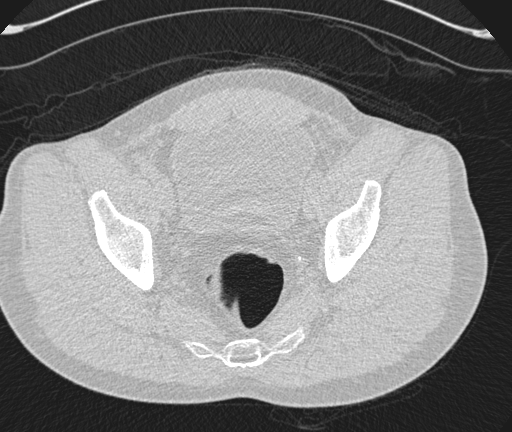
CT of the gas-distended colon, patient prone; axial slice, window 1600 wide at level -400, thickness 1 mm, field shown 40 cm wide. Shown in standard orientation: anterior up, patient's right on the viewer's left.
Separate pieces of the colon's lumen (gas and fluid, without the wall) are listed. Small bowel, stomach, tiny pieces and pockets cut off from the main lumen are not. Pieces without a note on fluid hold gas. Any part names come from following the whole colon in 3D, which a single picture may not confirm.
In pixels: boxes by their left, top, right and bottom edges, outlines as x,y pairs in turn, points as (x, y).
Level: about 12 cm below the iliac crests. The open lumen of the colon shows in one place.
1. Rectosigmoid region, near the midline: (l=222, t=254, r=282, b=327); 3.6 cm wide.
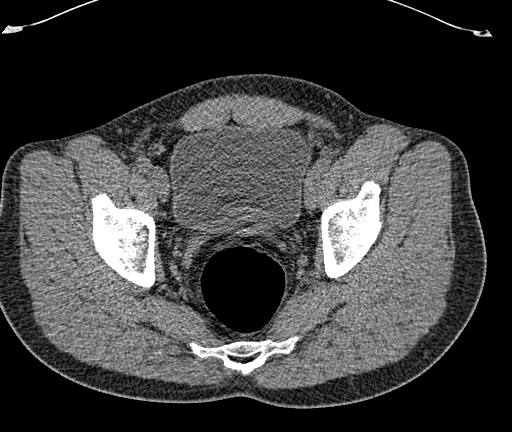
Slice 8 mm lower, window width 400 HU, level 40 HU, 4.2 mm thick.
Colon lumen: one piece.
1. Rectum near the sigmoid colon, near the midline: (l=203, t=250, r=283, b=330); 5.7 cm wide.
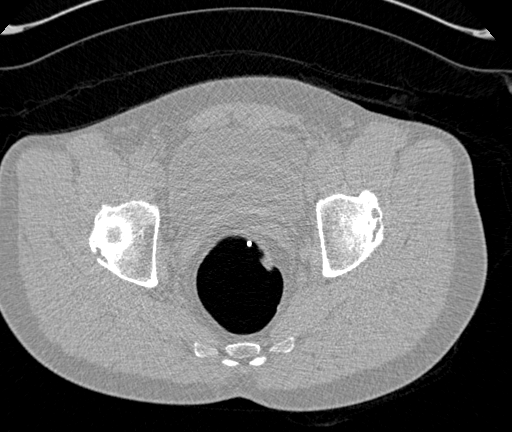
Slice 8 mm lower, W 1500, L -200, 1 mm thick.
The open lumen of the colon shows in one place.
1. Rectum, near the midline: (l=197, t=237, r=282, b=333); 5.5 cm wide.